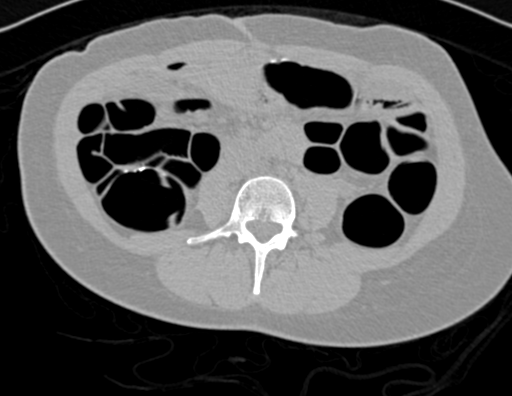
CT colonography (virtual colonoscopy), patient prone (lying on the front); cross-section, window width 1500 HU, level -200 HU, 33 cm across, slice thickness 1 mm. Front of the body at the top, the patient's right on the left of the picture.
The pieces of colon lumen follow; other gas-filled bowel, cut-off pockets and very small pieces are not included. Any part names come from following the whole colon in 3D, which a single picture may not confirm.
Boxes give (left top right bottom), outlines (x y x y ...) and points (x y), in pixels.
The slice lies about 3 cm above the iliac crests. The open lumen of the colon shows in 7 places.
1. Ascending colon, on the patient's right: (97 171 118 193); 0.4 cm wide; gas-filled, no fluid.
2. Ascending colon, on the patient's right: (102 170 184 230); 3.6 cm wide; filled with gas.
3. Transverse colon, on the patient's left: (265 62 351 107); 2.5 cm wide; no fluid.
4. Sigmoid colon, on the patient's left: (340 122 388 173); 2.5 cm wide; no fluid.
5. Descending colon, on the patient's left: (343 195 403 246); 3.2 cm wide; gas only.
6. Sigmoid colon, on the patient's left: outline (389 128 392 128 402 134 409 134 418 137 424 142 424 146 404 154 396 153 388 137); 1.3 cm wide; gas only.
7. Junction of the sigmoid and descending colon, on the patient's left: (389 162 435 213); 2.8 cm wide; no fluid.